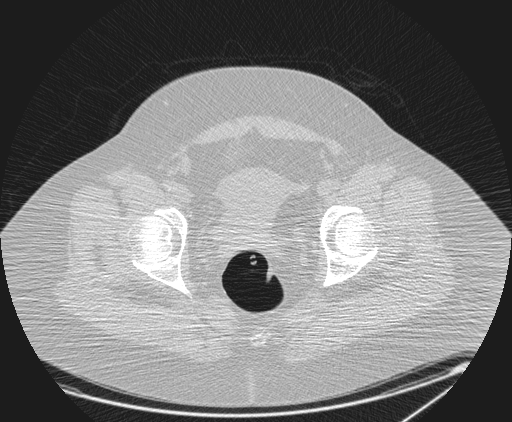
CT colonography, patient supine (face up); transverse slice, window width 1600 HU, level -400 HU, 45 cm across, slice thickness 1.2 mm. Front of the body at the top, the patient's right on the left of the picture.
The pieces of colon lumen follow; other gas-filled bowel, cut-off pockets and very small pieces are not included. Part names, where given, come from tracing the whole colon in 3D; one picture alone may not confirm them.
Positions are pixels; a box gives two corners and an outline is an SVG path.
Level: about 14 cm below the iliac crests. One piece of colon lumen.
1. Rectum, near the midline: x1=222 y1=252 x2=282 y2=311; 3.6 cm wide; gas-filled, no fluid.